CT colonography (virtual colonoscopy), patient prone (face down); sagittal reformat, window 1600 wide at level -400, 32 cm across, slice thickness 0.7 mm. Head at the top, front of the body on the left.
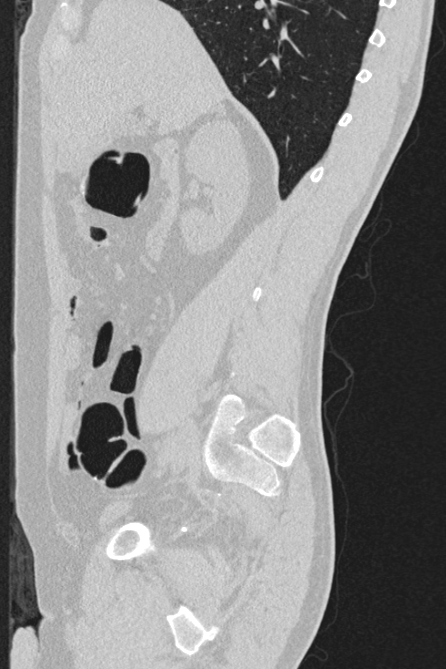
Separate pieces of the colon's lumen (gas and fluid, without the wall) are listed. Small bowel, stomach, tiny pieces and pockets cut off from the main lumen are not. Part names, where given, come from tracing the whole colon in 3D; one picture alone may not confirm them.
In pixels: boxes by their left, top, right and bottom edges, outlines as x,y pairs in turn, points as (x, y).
The plane lies 4 cm right of the midline. The open lumen of the colon shows in 3 places.
| Part | Place | Width | Content |
| --- | --- | --- | --- |
| sigmoid colon | (l=77, t=403, r=126, b=477) | 2.6 cm | gas only |
| transverse colon | (l=86, t=151, r=148, b=216) | 3.4 cm | gas only |
| sigmoid colon | outline (133,450,137,450,142,453,144,459,144,463,136,479,129,480,117,486,107,485,106,480,109,475,115,470,126,454) | 1.6 cm | gas only |